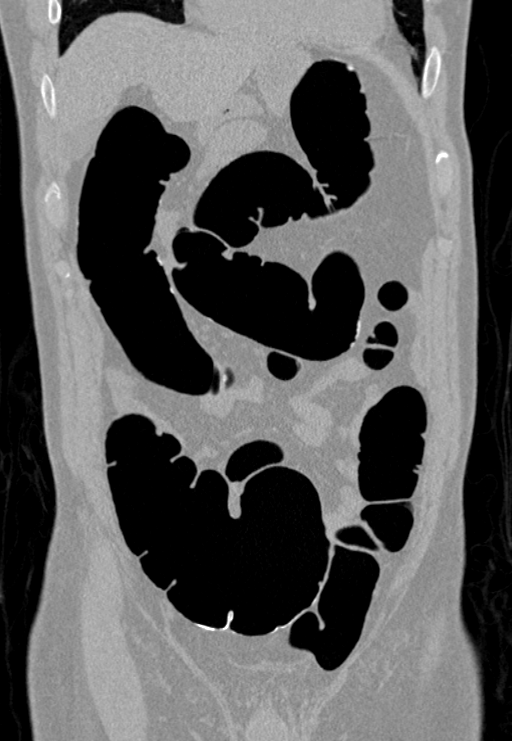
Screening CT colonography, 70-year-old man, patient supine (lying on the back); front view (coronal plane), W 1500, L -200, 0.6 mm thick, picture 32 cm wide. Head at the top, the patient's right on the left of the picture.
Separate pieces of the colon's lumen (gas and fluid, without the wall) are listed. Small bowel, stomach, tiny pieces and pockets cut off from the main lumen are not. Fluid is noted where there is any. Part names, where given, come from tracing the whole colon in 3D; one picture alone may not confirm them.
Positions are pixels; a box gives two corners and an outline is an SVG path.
Colon lumen: 9 pieces.
1. Loop of colon, on the patient's right: outline M129 107L152 114L167 134L179 137L189 150L181 169L169 172L167 180L157 181L164 189L157 200L151 237L142 253L153 250L156 254L154 258L162 267L168 291L186 328L210 357L213 373L217 372L215 391L210 386L203 393L181 392L145 377L107 323L90 291L92 280L86 278L79 265V209L87 170L96 156L104 128L116 113Z; 4.7 cm wide.
2. Loop of colon, across the midline: outline M129 415L145 417L157 437L164 433L177 440L179 451L168 460L172 464L184 456L193 462L189 488L202 471L221 476L232 519L242 514L246 484L262 471L286 467L309 480L328 541L325 570L309 605L257 635L231 628L232 609L224 626L215 627L176 608L167 592L177 579L165 588L152 581L140 560L149 551L137 555L130 549L113 500L108 467L117 461H107V433L114 421Z; 6.8 cm wide; gas, with bright residue at its wall.
3. Loop of colon, across the midline: outline M184 227V232H205L220 241L226 248L220 255L227 261L232 260L234 253H246L258 257L262 267L266 262H274L296 272L306 284L309 311L317 303L312 288L317 268L330 254L349 257L363 286L353 341L345 351L329 359H306L258 342L203 314L186 300L172 275L174 268L180 271L188 264L177 260L173 248L174 239Z; 4.7 cm wide.
4. Loop of colon, across the midline: outline M258 152L283 154L298 164L308 173L312 189L322 196L327 212L312 217L304 211L298 219L289 215L282 224L264 226V208L257 206V219L247 217L257 226L256 233L242 246H231L214 231L196 224L197 205L223 168L246 154Z; 3.5 cm wide.
5. Loop of colon, on the patient's left: x1=290 y1=60 x2=373 y2=208; 4.6 cm wide.
6. Loop of colon, on the patient's left: outline M335 546L373 557L378 576L353 648L338 666L326 669L311 650L292 645L290 634L292 625L306 613L315 615L319 631L325 628L318 605L336 554Z; 3.0 cm wide.
7. Loop of colon, on the patient's left: outline M353 527L361 528L366 533V535L373 542L375 546L374 549H371L370 547L363 545L348 544L347 542L340 540L337 534L343 529Z; 1.1 cm wide.
8. Loop of colon, on the patient's left: x1=358 y1=387 x2=425 y2=500; 3.8 cm wide.
9. Loop of colon, on the patient's left: x1=361 y1=502 x2=412 y2=551; 2.4 cm wide.